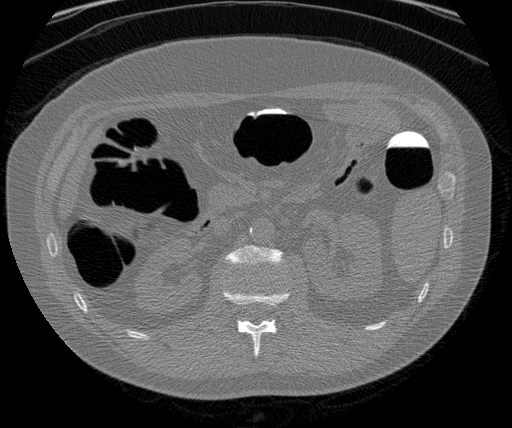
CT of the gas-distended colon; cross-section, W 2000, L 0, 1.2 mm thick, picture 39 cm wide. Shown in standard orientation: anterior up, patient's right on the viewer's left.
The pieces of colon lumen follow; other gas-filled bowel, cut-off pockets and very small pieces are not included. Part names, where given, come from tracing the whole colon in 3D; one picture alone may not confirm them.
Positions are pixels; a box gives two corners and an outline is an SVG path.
Position: prone, as the fluid layers on the front side.
Level: about 11 cm above the top of the iliac crests. 7 separate pieces of colon lumen.
Colonic loop, on the patient's right, at x1=68 y1=228 x2=121 y2=286: 3.2 cm wide, gas only. Colonic loop, on the patient's right, at x1=91 y1=159 x2=197 y2=221: 3.2 cm wide, no fluid. Colonic loop, on the patient's right, at outline M102 144L114 147L129 155L127 157H92V154L95 149Z: 0.9 cm wide, no fluid. Colonic loop, on the patient's right, at outline M132 119H145L153 126L156 135L154 136V140H151L152 142L149 144L150 145L145 144L140 146L133 142L131 148L120 144L113 138L106 135L109 129H113L123 136L124 133L118 125L124 121L129 122Z: 2.0 cm wide, gas only. Colonic loop, on the patient's right, at outline M114 237L125 243L131 244L133 247L134 254L130 262L125 263L123 260L124 259L120 255L121 252L117 245L118 243L116 242L117 240Z: 1.1 cm wide, gas only. Colonic loop, near the midline, at x1=234 y1=108 x2=311 y2=165: 4.1 cm wide, 5% of it is fluid, tagged (960 HU), fluid at x1=247 y1=108 x2=290 y2=119. Colonic loop, on the patient's left, at x1=385 y1=131 x2=432 y2=188: 3.5 cm wide, 25% of it is fluid, tagged (1610 HU), up to 15 mm deep, fluid at x1=388 y1=131 x2=427 y2=149.